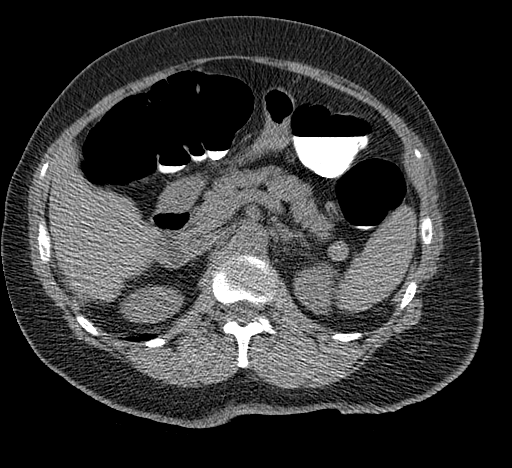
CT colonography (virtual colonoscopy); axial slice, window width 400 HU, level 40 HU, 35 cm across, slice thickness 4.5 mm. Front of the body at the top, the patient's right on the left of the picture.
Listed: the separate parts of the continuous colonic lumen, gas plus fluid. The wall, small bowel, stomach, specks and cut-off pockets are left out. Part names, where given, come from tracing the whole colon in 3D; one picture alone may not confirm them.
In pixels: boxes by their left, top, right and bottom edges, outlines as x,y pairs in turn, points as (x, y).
The fluid lies against the back wall of the bowel, so the patient is supine (lying on the back).
Level: about 10 cm above the top of the iliac crests. Colon lumen: 3 pieces.
1. Colon, on the patient's right: outline (183,72,189,72,197,100,203,87,199,75,234,79,249,90,251,110,233,132,227,152,219,159,194,159,192,148,183,140,180,146,188,157,183,168,161,171,161,152,157,150,155,165,150,163,147,172,122,182,107,181,84,155,90,132,126,99,144,95,146,109,154,105,150,94,162,103,163,98,152,87,164,81,169,88,168,78); 4.4 cm wide; 5% of it is fluid, tagged (340 HU), up to 8 mm deep, fluid at (l=193, t=148, r=227, b=159) and (l=159, t=162, r=184, b=172).
2. Colon, on the patient's left: outline (316,106,326,111,323,119,324,123,330,122,336,116,353,118,360,122,364,133,350,135,295,134,294,131,299,120,312,107); 1.6 cm wide; gas-filled; some tagged residue lies along the wall.
3. Colon, on the patient's left: (l=341, t=160, r=403, b=224); 3.3 cm wide; gas-filled, no fluid.